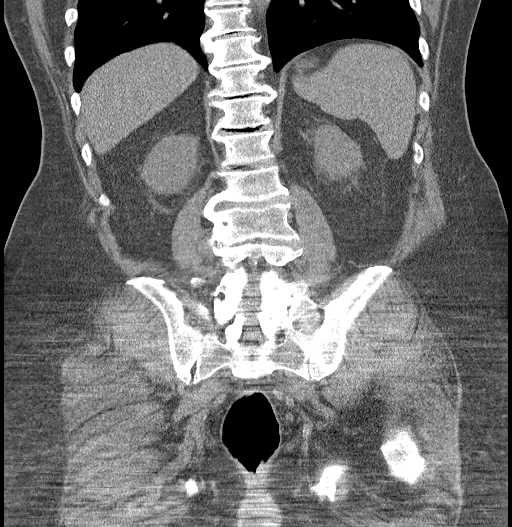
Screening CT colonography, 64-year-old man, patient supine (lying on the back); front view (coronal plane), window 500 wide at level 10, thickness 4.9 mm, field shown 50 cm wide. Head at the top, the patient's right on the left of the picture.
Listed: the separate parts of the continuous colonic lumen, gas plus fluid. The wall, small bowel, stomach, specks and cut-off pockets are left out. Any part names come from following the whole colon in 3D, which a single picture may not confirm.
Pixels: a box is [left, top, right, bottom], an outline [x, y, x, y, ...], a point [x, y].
Colon lumen: one piece.
1. Rectum, near the midline: [224, 394, 278, 469]; 5.2 cm wide; gas-filled; some tagged residue lies along the wall.